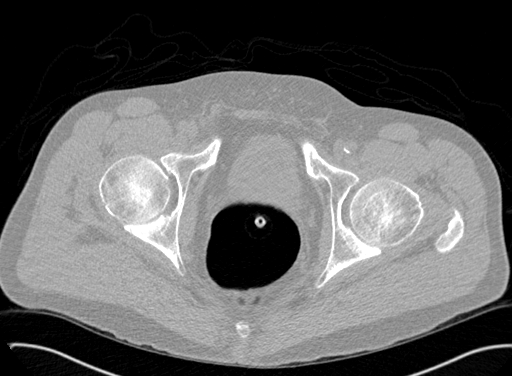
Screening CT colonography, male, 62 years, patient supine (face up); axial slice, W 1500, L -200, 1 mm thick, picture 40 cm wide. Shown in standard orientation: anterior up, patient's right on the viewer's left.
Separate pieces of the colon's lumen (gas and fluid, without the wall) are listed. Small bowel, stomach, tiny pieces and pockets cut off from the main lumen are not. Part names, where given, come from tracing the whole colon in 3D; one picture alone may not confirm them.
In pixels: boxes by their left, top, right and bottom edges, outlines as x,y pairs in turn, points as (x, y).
Height: about 16 cm below the top of the iliac crests. The open lumen of the colon shows in one place.
Rectum, across the midline, at (l=207, t=205, r=299, b=289): 6.4 cm wide, filled with gas.